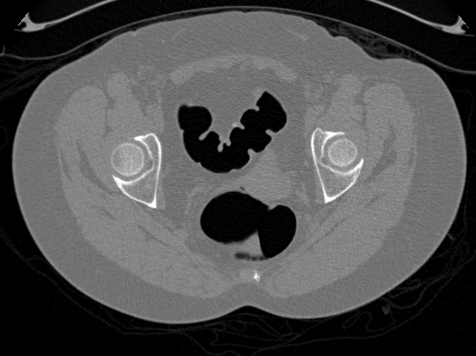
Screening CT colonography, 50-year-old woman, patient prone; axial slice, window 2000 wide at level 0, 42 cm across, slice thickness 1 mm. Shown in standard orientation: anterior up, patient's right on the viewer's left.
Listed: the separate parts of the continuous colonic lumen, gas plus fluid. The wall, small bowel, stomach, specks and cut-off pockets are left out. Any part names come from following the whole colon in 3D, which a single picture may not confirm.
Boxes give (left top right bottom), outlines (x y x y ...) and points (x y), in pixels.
Level: about 12 cm below the iliac crests. Colon lumen: 2 pieces.
| Part | Side | Place | Width | Content |
| --- | --- | --- | --- | --- |
| sigmoid colon | across the midline | outline (265 92 279 104 285 122 276 131 265 129 270 140 261 150 249 147 247 161 227 171 213 171 193 159 187 151 184 129 179 122 181 107 207 110 210 123 197 138 201 141 210 132 215 133 219 141 216 150 221 152 224 144 231 145 232 130 245 128 241 122 243 114 260 109 257 102) | 2.4 cm | no fluid |
| rectum near the sigmoid colon | across the midline | outline (229 192 248 195 267 206 268 210 279 205 287 207 295 219 294 233 287 245 266 257 257 230 243 239 226 242 205 233 201 226 203 211 211 200) | 4.2 cm | gas only |